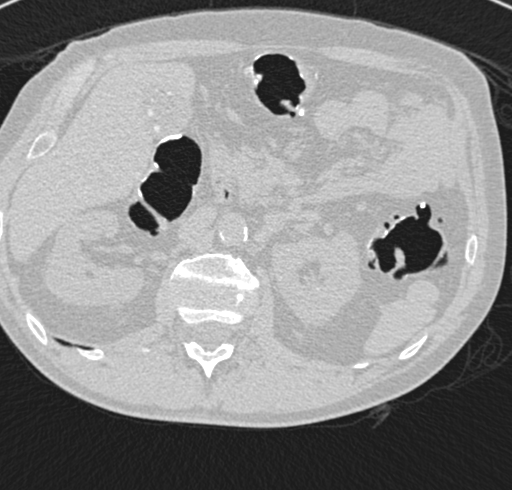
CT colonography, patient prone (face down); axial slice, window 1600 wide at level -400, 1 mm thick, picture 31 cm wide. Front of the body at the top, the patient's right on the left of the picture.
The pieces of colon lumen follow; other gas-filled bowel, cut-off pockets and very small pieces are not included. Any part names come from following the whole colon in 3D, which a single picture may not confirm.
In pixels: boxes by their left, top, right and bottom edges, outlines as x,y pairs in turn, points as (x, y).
Level: about 7 cm above the iliac crests. 4 separate pieces of colon lumen.
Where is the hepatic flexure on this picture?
On the patient's right, outline (138,202,151,215,157,224,157,226,154,228,154,231,156,232,155,234,152,234,148,229,139,227,131,218,129,213,130,208), 1.1 cm wide, no fluid; on the patient's right, outline (183,136,193,141,199,149,199,172,196,182,190,185,190,198,185,207,170,220,145,200,141,186,152,173,162,172,154,159,158,147), 2.6 cm wide, gas-filled; some tagged residue lies along the wall.
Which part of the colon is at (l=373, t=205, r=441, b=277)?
Descending colon, 2.2 cm wide, gas, with bright residue at its wall.
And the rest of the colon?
Transverse colon, on the patient's left, (l=254, t=54, r=304, b=113), 2.2 cm wide, gas, with bright residue at its wall.